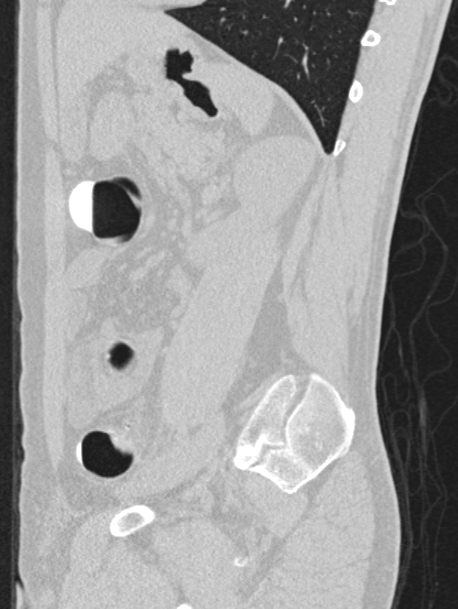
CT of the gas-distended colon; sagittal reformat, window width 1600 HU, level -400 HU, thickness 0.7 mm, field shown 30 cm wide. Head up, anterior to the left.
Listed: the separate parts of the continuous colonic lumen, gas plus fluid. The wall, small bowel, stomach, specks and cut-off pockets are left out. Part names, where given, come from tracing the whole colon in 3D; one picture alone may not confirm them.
Positions are pixels; a box gives two corners and an outline is an SVG path.
The fluid lies against the anterior wall of the bowel, so the patient is prone (lying on the front).
The plane lies 5 cm left of the midline. 3 separate pieces of colon lumen.
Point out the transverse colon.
x1=69 y1=179 x2=139 y2=239, 3.5 cm wide, 30% of it is fluid, tagged bright, near 850 HU, up to 18 mm deep, fluid at x1=69 y1=182 x2=95 y2=233.
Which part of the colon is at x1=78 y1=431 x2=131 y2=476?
Sigmoid colon, 2.3 cm wide, 5% of it is fluid, tagged bright, near 630 HU, up to 4 mm deep, fluid at x1=78 y1=442 x2=83 y2=464.
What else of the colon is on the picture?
Sigmoid colon, x1=111 y1=345 x2=130 y2=367, 1.1 cm wide, gas only.